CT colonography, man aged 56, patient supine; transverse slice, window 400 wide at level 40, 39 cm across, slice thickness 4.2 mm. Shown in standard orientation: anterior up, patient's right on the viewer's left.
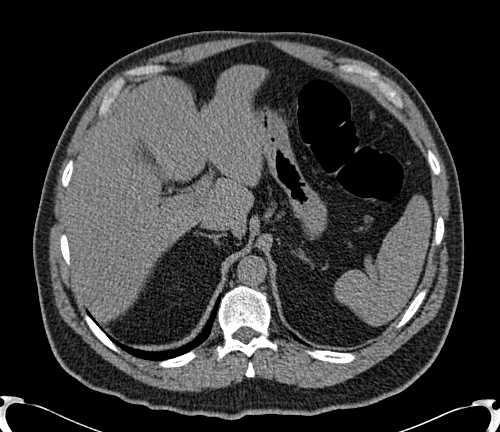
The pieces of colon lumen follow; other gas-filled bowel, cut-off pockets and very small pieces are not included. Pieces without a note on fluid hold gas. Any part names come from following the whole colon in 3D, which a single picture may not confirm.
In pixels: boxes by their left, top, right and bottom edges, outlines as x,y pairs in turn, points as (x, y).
Height: about 16 cm above the iliac crests. Colon lumen: 2 pieces.
| Part | Side | Place | Width |
| --- | --- | --- | --- |
| left colic (splenic) flexure running into the transverse colon | on the patient's left | (l=299, t=82, r=356, b=171) | 3.5 cm |
| descending colon running into the left colic (splenic) flexure | on the patient's left | (l=338, t=148, r=401, b=197) | 3.3 cm |